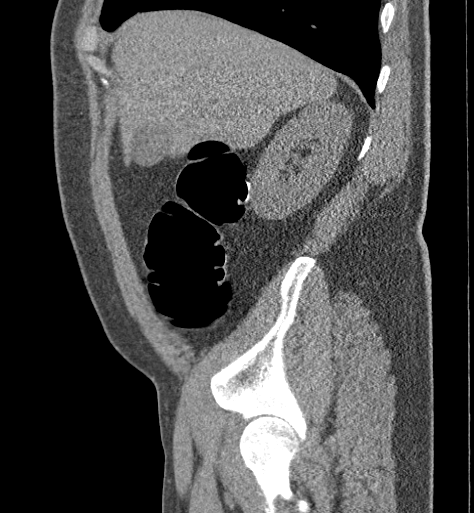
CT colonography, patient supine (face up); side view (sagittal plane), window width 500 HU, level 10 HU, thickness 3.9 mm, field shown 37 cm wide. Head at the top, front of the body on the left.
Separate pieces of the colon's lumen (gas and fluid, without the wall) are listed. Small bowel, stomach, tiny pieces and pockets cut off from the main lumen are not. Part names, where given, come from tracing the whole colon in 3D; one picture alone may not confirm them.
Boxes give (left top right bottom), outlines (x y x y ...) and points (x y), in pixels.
The plane lies 9 cm right of the midline. 3 separate pieces of colon lumen.
Ascending colon at (145 203 228 326): 4.8 cm wide, no fluid. Right colic (hepatic) flexure running into the ascending colon at (178 156 249 223): 4.1 cm wide, a little fluid, tagged (230 HU), fluid at (243 174 249 190). Right colic (hepatic) flexure running into the ascending colon at outline (206 142 219 143 220 146 223 145 226 147 226 150 192 158 190 156 193 149 196 146): 1.0 cm wide, gas only.